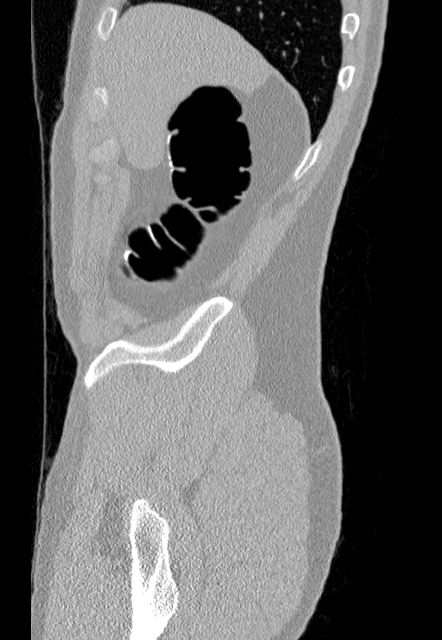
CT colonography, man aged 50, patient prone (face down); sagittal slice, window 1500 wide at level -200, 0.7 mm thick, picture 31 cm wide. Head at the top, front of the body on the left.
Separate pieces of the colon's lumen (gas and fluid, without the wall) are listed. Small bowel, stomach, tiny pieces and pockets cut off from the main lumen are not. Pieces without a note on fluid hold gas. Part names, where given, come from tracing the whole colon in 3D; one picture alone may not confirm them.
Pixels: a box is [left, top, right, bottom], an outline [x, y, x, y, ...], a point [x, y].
The plane lies 11 cm right of the midline. 3 separate pieces of colon lumen.
1. Ascending colon near the cecum: outline [175, 204, 188, 210, 199, 222, 200, 241, 183, 264, 173, 267, 171, 276, 144, 279, 125, 258, 127, 251, 134, 250, 130, 247, 129, 237, 136, 230, 144, 229, 155, 247, 161, 250, 162, 246, 151, 226, 155, 224, 179, 249, 188, 252, 161, 220]; 2.3 cm wide; under 5% fluid, tagged (830 HU), up to 8 mm deep, fluid at [125, 251, 135, 257].
2. Right colic (hepatic) flexure running into the ascending colon: [167, 87, 250, 212]; 4.9 cm wide; a trace of fluid.
3. Ascending colon: [200, 211, 216, 221]; 0.7 cm wide.